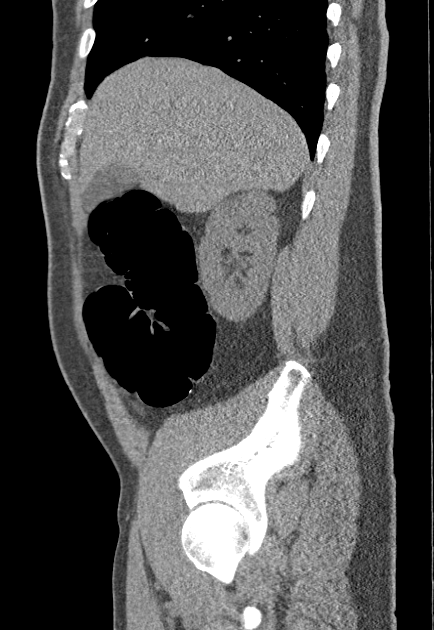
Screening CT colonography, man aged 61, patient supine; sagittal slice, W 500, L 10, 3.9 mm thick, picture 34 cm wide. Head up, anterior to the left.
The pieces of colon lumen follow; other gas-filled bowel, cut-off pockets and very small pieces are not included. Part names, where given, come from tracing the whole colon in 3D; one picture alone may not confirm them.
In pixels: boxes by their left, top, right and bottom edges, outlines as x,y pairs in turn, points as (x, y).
The plane lies 8 cm right of the midline. One piece of colon lumen.
1. Stretch from the right colic (hepatic) flexure to the upper cecum or lowest ascending colon: outline (133,192,154,198,159,205,150,211,167,210,178,232,189,237,196,275,189,284,204,300,200,312,214,323,207,367,195,378,185,374,186,394,166,405,145,402,136,388,113,375,84,317,89,297,87,313,100,289,120,287,135,305,125,325,141,311,151,338,154,324,165,333,172,330,156,307,141,306,127,286,131,268,122,274,107,262,113,252,104,253,101,246,109,230,99,241,91,235,98,208); 5.0 cm wide; no fluid.